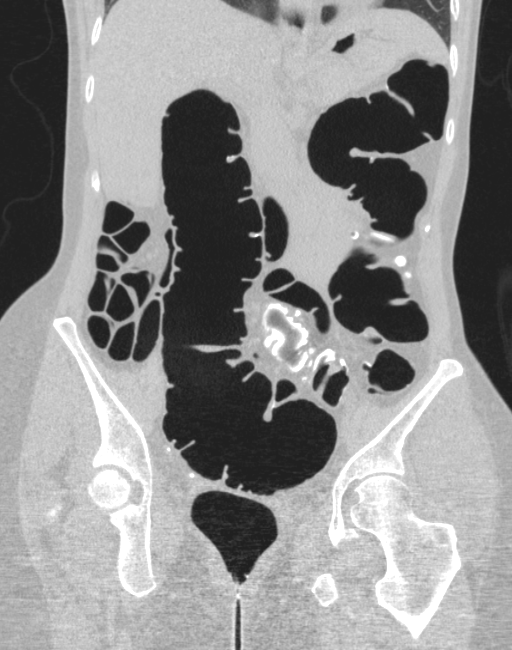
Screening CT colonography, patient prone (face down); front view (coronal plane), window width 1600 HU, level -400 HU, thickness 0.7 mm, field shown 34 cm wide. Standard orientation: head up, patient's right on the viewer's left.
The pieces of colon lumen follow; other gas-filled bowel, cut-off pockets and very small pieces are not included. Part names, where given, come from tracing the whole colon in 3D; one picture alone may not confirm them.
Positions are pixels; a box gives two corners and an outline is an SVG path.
Colon lumen: 8 pieces.
Colonic loop, across the midline, at outline M195 91L210 92L234 110L238 128L226 131L238 136L240 150L225 162L240 157L247 165L249 183L242 189L250 194L236 201L255 202L261 229L247 236L259 237L261 244L254 259L259 271L240 278L250 285L241 307L232 309L243 314L239 343L186 347L239 352L224 362L231 369L245 362L253 366L241 382L257 372L270 383L261 415L266 423L274 409L298 400L313 403L334 423L335 440L324 465L271 493L228 485L227 463L220 478L196 471L182 455L195 439L177 448V439L169 440L163 428L167 391L175 386L164 365V296L181 271L175 260L183 249L165 202L162 127L170 105Z: 5.2 cm wide, gas only. Rectum, near the midline, at outline M208 492L251 500L268 509L274 518L275 538L257 555L249 571L243 573V581L228 570L221 551L193 520L195 500Z: 4.0 cm wide, no fluid. Colonic loop, near the midline, at outline M267 304H280L287 310V315L306 330L307 334L302 347L312 350L309 356L312 362L309 365L298 370H291L273 355L271 347L277 342H282L283 338L277 333L268 331L265 326L264 315Z: 1.8 cm wide, part gas, part fluid. Colonic loop, on the patient's left, at outline M413 60L445 69L447 101L439 138L422 131L428 140L406 151L381 152L357 146L348 151L351 158H368L369 164L376 159H400L420 176L425 198L413 217L409 234L400 237L373 228L378 219L363 206L364 196L349 198L354 194L355 182L343 187L322 179L312 167L308 146L321 115L346 99L364 98L370 104V96L384 92L413 117L412 104L388 84L393 74Z: 3.9 cm wide, filled with gas. Colonic loop, on the patient's left, at outline M327 350L333 352V357L328 358L327 361L324 363L327 366V368L320 378V381L317 384V386L314 388V378L316 373L321 369L320 366L315 368L314 365L320 354Z: 0.6 cm wide, fluid fills about 55%, contrast-tagged, about 650 HU, fluid at x1=314 y1=351 x2=333 y2=368. Colonic loop, on the patient's left, at outline M341 371L344 372L347 381L340 389V394L335 404H330L323 398V395L329 379L335 373Z: 1.0 cm wide, gas only. Colonic loop, on the patient's left, at outline M356 254L370 255L371 261L363 266L366 269L387 268L398 275L406 296L389 298L387 303L417 305L427 326L422 339L390 340L371 325L356 332L337 319L334 304L342 294L332 297L329 286L339 267Z: 3.1 cm wide, gas-filled, no fluid. Colonic loop, on the patient's left, at outline M383 351L393 352L405 360L410 366L413 375L411 380L405 383L404 386L397 389H384L379 383L370 381V371L364 366L371 369L379 354Z: 2.3 cm wide, gas-filled, no fluid.